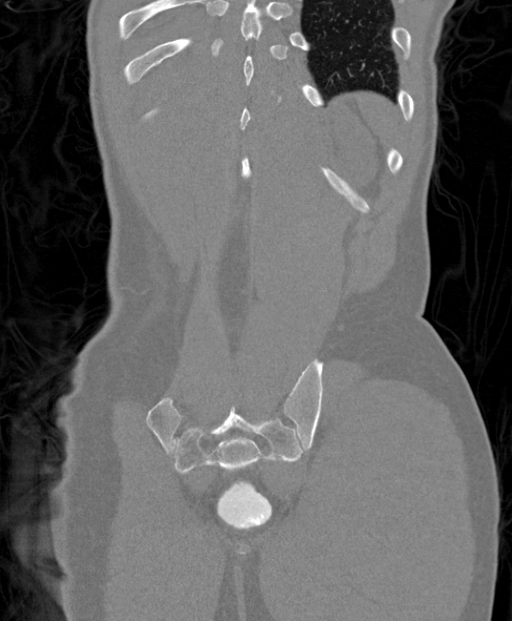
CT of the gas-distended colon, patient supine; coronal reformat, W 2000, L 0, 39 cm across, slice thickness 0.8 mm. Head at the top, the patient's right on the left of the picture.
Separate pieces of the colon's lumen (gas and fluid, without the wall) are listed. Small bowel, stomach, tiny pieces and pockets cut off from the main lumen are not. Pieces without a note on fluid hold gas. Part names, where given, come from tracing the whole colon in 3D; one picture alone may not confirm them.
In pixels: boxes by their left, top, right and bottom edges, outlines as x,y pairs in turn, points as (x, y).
One piece of colon lumen.
| Part | Side | Place | Width | Content |
| --- | --- | --- | --- | --- |
| rectum | near the midline | (l=216, t=482, r=272, b=529) | 3.4 cm | filled with fluid, tagged (630 HU) |